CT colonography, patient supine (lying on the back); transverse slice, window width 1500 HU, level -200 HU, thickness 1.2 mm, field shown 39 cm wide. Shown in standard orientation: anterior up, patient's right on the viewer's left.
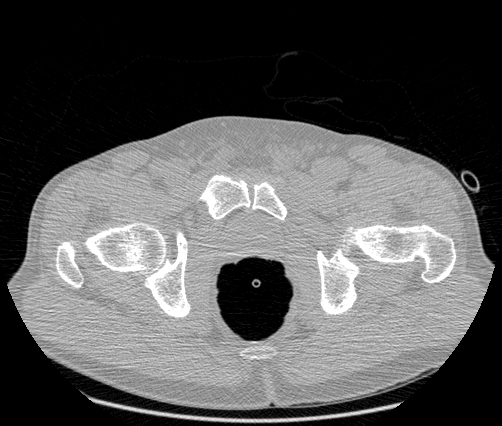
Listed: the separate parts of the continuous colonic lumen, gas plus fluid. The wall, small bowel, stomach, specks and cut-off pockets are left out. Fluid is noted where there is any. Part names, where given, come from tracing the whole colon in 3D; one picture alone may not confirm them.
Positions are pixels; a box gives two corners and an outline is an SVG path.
Height: about 16 cm below the top of the iliac crests. One piece of colon lumen.
1. Rectum, near the midline: x1=217 y1=258 x2=292 y2=340; 5.4 cm wide; gas-filled; some tagged residue lies along the wall.